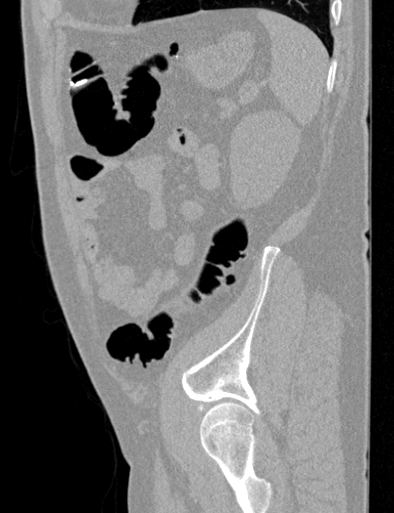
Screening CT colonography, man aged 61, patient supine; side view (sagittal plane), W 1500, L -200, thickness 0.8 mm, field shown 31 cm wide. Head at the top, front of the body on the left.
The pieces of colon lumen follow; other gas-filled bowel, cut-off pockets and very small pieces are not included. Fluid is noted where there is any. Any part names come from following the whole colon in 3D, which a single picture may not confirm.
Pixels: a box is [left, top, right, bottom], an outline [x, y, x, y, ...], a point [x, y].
The plane lies 9 cm left of the midline. 6 separate pieces of colon lumen.
1. Transverse colon: [71, 52, 91, 72]; 1.2 cm wide.
2. Transverse colon near the left colic (splenic) flexure: outline [158, 55, 165, 59, 166, 67, 160, 69, 155, 62, 153, 65, 150, 62, 146, 71, 159, 86, 155, 108, 150, 113, 151, 128, 119, 154, 100, 153, 80, 131, 73, 108, 74, 94, 102, 78, 111, 94, 111, 109, 116, 111, 114, 119, 130, 123, 131, 112, 124, 110, 122, 104, 122, 99, 127, 97, 123, 90, 133, 78, 129, 75]; 3.0 cm wide.
3. Transverse colon: [72, 66, 101, 82]; 0.7 cm wide; gas-filled; some tagged residue lies along the wall.
4. Sigmoid colon near the descending colon: outline [163, 313, 171, 319, 172, 326, 168, 329, 169, 333, 165, 334, 169, 339, 168, 347, 161, 357, 146, 360, 144, 367, 140, 353, 137, 351, 131, 360, 129, 355, 126, 355, 124, 360, 111, 355, 107, 343, 114, 331, 120, 327, 134, 324, 146, 335, 148, 340, 153, 340, 155, 338, 148, 325, 154, 317]; 2.3 cm wide.
5. Junction of the sigmoid and descending colon: outline [206, 264, 215, 266, 221, 271, 221, 274, 215, 274, 213, 276, 219, 284, 206, 293, 202, 292, 198, 287, 200, 277]; 1.2 cm wide.
6. Descending colon near the sigmoid colon: outline [235, 221, 240, 222, 246, 232, 246, 245, 243, 249, 238, 251, 238, 253, 243, 256, 238, 256, 235, 260, 228, 259, 228, 266, 220, 262, 215, 263, 209, 261, 207, 257, 211, 247, 215, 245, 213, 241, 214, 237, 221, 229]; 2.2 cm wide.